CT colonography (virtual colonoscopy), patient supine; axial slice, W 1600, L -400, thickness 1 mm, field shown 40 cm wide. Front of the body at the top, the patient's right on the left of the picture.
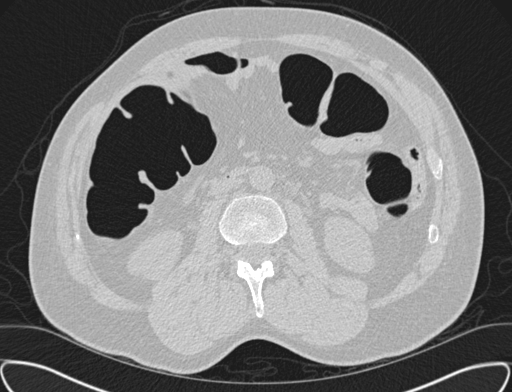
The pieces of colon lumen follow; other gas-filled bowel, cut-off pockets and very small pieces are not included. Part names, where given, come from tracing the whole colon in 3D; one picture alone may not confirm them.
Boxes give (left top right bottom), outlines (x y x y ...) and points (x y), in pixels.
Height: about 6 cm above the top of the iliac crests. Colon lumen: 5 pieces.
| Part | Side | Place | Width | Content |
| --- | --- | --- | --- | --- |
| ascending colon near the cecum | on the patient's right | outline (141 86 159 87 169 104 174 103 172 93 206 116 215 144 208 158 199 164 193 163 181 144 189 169 183 175 176 170 177 179 168 188 156 187 144 169 138 170 139 182 153 192 151 202 137 204 138 209 146 210 144 218 121 237 97 234 87 218 87 196 94 186 90 167 97 139 115 108 126 119 133 116 121 101) | 4.7 cm | gas-filled, no fluid |
| transverse colon | on the patient's left | (280 54 331 124) | 3.7 cm | no fluid |
| transverse colon | on the patient's left | (320 73 387 136) | 4.0 cm | gas-filled, no fluid |
| descending colon | on the patient's left | (366 153 410 203) | 3.0 cm | filled with gas |
| descending colon | on the patient's left | (388 205 406 215) | 0.7 cm | gas-filled, no fluid |